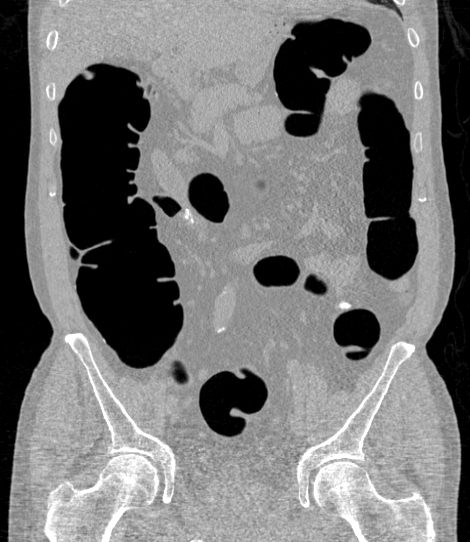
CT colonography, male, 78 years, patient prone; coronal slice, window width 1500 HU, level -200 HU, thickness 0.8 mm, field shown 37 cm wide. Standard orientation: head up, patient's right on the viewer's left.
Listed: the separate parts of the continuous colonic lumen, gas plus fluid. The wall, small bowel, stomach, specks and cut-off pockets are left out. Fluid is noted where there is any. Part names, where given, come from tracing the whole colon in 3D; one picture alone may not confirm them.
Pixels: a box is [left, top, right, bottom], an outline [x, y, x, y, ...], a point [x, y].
The open lumen of the colon shows in 9 places.
Loop of colon, on the patient's right, at outline [101, 64, 136, 75, 135, 85, 148, 102, 142, 130, 126, 123, 138, 135, 126, 146, 139, 153, 136, 168, 125, 169, 133, 173, 127, 182, 136, 186, 126, 203, 139, 198, 153, 209, 155, 224, 148, 227, 174, 269, 173, 276, 155, 280, 176, 283, 172, 304, 182, 309, 172, 344, 143, 367, 122, 361, 85, 313, 77, 291, 80, 267, 98, 267, 83, 262, 83, 256, 112, 240, 79, 248, 64, 219, 58, 108, 71, 82, 80, 75, 93, 79, 88, 68]: 6.1 cm wide. Loop of colon, on the patient's right, at [175, 370, 185, 381]: 0.6 cm wide. Loop of colon, near the midline, at [189, 173, 228, 221]: 2.7 cm wide. Loop of colon, near the midline, at [200, 370, 266, 435]: 2.9 cm wide. Loop of colon, on the patient's left, at [254, 256, 298, 285]: 2.3 cm wide. Loop of colon, on the patient's left, at outline [329, 18, 362, 27, 370, 41, 364, 51, 352, 55, 350, 60, 341, 55, 346, 66, 337, 75, 308, 67, 318, 79, 325, 78, 329, 84, 316, 131, 296, 135, 286, 129, 287, 118, 314, 113, 284, 106, 276, 90, 275, 59, 281, 45, 296, 38, 292, 33, 295, 26]: 3.6 cm wide. Loop of colon, on the patient's left, at [305, 276, 325, 293]: 0.9 cm wide. Loop of colon, on the patient's left, at [334, 309, 379, 359]: 2.8 cm wide. Loop of colon, on the patient's left, at [358, 94, 417, 279]: 3.9 cm wide.